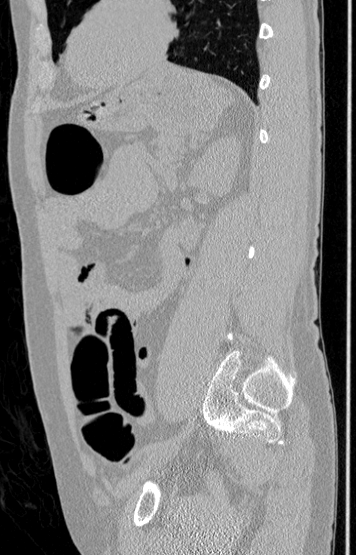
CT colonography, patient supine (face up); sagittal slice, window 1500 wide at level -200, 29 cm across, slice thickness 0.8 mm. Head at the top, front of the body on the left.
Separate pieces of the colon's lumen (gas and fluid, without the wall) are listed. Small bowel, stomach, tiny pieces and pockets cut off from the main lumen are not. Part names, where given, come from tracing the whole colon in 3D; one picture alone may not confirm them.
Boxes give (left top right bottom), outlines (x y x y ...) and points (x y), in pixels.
The plane lies 5 cm left of the midline. 3 separate pieces of colon lumen.
1. Colon: (46 124 102 194); 4.4 cm wide; gas only.
2. Colon: (71 336 109 415); 2.9 cm wide; gas only.
3. Colon: (82 413 133 460); 3.0 cm wide; gas-filled, no fluid.